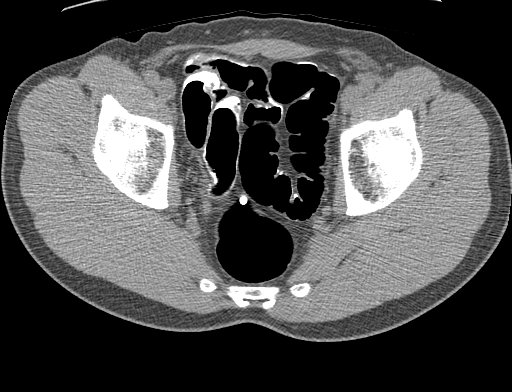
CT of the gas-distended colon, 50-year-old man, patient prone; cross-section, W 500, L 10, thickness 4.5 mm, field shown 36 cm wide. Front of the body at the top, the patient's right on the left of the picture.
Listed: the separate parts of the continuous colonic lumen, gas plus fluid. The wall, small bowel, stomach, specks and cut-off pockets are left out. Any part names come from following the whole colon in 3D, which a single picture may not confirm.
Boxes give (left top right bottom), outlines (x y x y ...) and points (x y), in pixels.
Level: about 13 cm below the iliac crests. The open lumen of the colon shows in 3 places.
1. Rectum near the sigmoid colon, near the midline: (217 208 290 281); 4.5 cm wide; gas only.
2. Sigmoid colon, near the midline: outline (258 126 268 128 277 144 275 149 267 151 268 156 274 155 277 160 271 177 274 180 280 176 288 179 289 205 293 205 296 198 302 204 305 202 299 190 299 179 321 184 318 202 307 217 292 218 286 209 281 210 273 203 257 199 246 188 240 170 240 156 245 136); 2.3 cm wide; gas, with bright residue at its wall.
3. Sigmoid colon, on the patient's left: outline (280 63 313 66 318 74 325 73 338 83 333 101 327 102 332 109 319 118 326 122 326 132 320 145 323 158 315 166 318 170 300 170 293 162 295 156 309 152 292 149 290 138 301 137 302 133 290 131 286 121 290 107 299 101 309 101 317 88 311 85 289 101 277 100 270 85 273 70); 2.3 cm wide; gas-filled; some tagged residue lies along the wall.